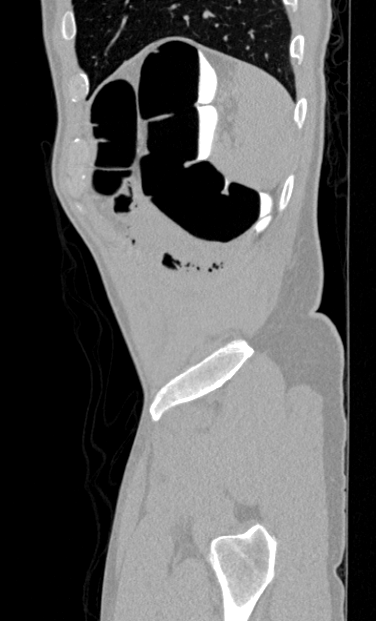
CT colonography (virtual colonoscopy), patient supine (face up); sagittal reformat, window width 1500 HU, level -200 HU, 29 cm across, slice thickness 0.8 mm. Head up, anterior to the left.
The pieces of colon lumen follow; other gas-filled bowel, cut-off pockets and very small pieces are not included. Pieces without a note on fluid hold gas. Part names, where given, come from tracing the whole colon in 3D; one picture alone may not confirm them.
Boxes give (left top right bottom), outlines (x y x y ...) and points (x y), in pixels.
The plane lies 12 cm left of the midline. The open lumen of the colon shows in 3 places.
| Part | Place | Width | Content |
| --- | --- | --- | --- |
| transverse colon | (91 80 136 166) | 3.3 cm | gas |
| transverse colon | (93 170 130 194) | 1.8 cm | gas |
| descending colon running into the splenic flexure | outline (171 41 200 51 216 77 209 104 216 110 217 121 208 155 186 160 183 167 208 162 222 175 221 194 228 195 230 184 236 183 267 194 272 202 267 224 255 221 227 241 204 239 191 233 143 190 140 161 150 153 148 123 167 119 174 113 142 118 141 69 149 54 159 53 158 48) | 5.0 cm | fluid fills about 15%, tagged (760 HU), up to 18 mm deep, fluid at (194 51 217 159) and (256 192 272 224) |